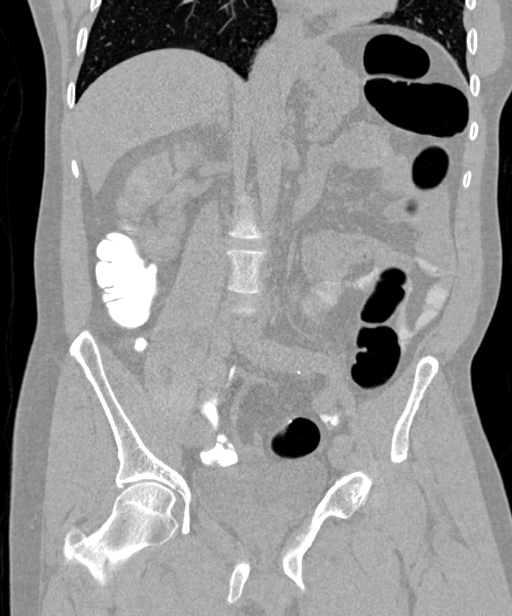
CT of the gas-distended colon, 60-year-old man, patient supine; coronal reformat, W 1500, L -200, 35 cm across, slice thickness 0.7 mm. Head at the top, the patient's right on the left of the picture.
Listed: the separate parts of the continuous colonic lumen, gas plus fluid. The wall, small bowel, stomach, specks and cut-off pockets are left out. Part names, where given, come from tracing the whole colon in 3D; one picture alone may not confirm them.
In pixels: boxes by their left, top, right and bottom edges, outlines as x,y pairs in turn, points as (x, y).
The open lumen of the colon shows in 7 places.
1. Ascending colon, on the patient's right: (l=96, t=235, r=157, b=327); 3.2 cm wide; filled with fluid, contrast-tagged, about 980 HU.
2. Sigmoid colon near the rectum, near the midline: (l=272, t=418, r=319, b=457); 2.2 cm wide; filled with gas.
3. Junction of the sigmoid and descending colon, on the patient's left: (l=352, t=327, r=399, b=387); 2.3 cm wide; gas-filled, no fluid.
4. Descending colon near the sigmoid colon, on the patient's left: outline (389,269,398,269,404,275,404,280,399,285,403,290,402,298,383,321,363,320,362,312,365,304,376,291,378,282,383,279,381,275); 1.8 cm wide; filled with gas.
5. Splenic flexure, on the patient's left: (l=364, t=34, r=428, b=77); 2.7 cm wide; no fluid.
6. Descending colon near the splenic flexure, on the patient's left: (l=364, t=78, r=467, b=136); 3.6 cm wide; no fluid.
7. Descending colon, on the patient's left: (l=413, t=148, r=447, b=188); 2.2 cm wide; gas-filled, no fluid.